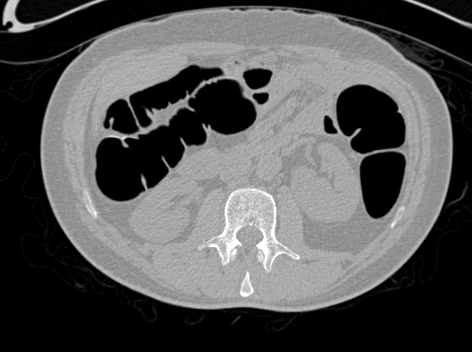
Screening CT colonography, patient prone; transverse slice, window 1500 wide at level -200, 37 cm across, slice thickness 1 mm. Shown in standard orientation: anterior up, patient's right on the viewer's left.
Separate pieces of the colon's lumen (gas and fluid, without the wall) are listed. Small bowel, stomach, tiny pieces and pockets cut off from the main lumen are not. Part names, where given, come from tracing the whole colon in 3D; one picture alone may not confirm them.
Positions are pixels; a box gives two corners and an outline is an SVG path.
Height: about 9 cm above the iliac crests. 3 separate pieces of colon lumen.
1. Colon, on the patient's right: outline M221 80L237 83L241 97L252 104L255 117L247 127L223 133L202 122L204 141L187 144L180 136V158L170 166L160 156L167 172L154 185L148 187L141 172L144 189L131 198L113 199L101 190L96 177V154L104 139H118L128 148L126 139L138 140L139 135L168 127L179 110L195 112L189 100L195 99L207 84Z; 3.5 cm wide; filled with gas.
2. Colon, on the patient's left: x1=337 y1=85 x2=404 y2=152; 3.3 cm wide; filled with gas.
3. Colon, on the patient's left: x1=360 y1=152 x2=404 y2=217; 3.2 cm wide; gas only.